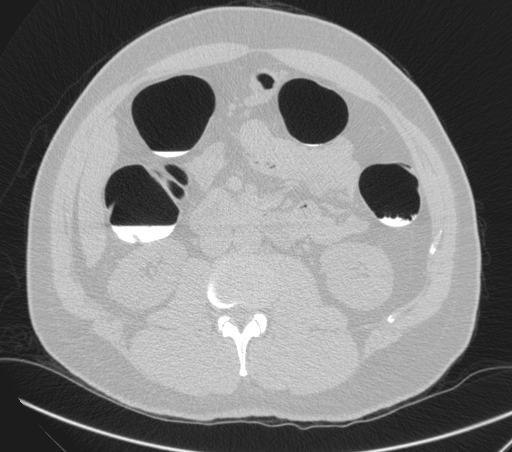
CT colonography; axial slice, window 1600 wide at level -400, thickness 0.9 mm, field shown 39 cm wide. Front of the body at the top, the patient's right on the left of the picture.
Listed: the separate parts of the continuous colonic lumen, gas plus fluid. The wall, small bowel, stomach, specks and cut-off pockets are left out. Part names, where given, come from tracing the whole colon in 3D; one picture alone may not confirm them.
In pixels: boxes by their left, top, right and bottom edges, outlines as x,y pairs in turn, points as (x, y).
The fluid lies against the back wall of the bowel, so the patient is supine (face up).
The slice lies about 6 cm above the iliac crests. The open lumen of the colon shows in 6 places.
Ascending colon, on the patient's right, at (l=105, t=165, r=177, b=242): 4.5 cm wide, 25% of it is fluid, tagged bright, near 710 HU, up to 15 mm deep, fluid at (l=112, t=223, r=173, b=242). Transverse colon, on the patient's right, at (l=132, t=76, r=214, b=156): 5.3 cm wide, fluid fills about 5%, tagged (710 HU), up to 5 mm deep, fluid at (l=154, t=150, r=185, b=156). Hepatic flexure running into the ascending colon, on the patient's right, at (l=166, t=165, r=185, b=183): 0.7 cm wide, filled with gas. Ascending colon near the hepatic flexure, on the patient's right, at (l=171, t=182, r=182, b=196): 0.7 cm wide, gas-filled, no fluid. Transverse colon, on the patient's left, at (l=279, t=79, r=347, b=142): 4.4 cm wide, no fluid. Descending colon, on the patient's left, at (l=359, t=164, r=419, b=226): 3.9 cm wide, 10% of it is fluid, contrast-tagged, about 650 HU, up to 9 mm deep, fluid at (l=380, t=215, r=410, b=226).
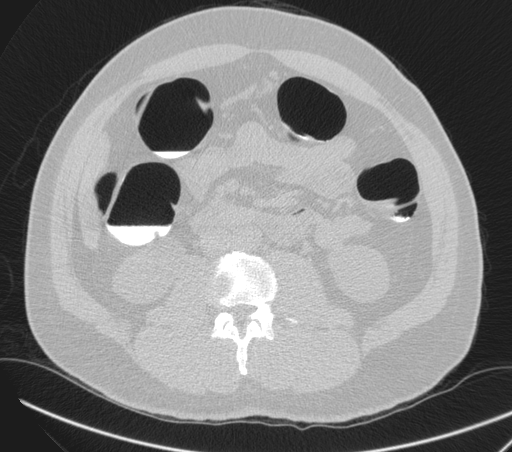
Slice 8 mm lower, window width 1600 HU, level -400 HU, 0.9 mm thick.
6 separate pieces of colon lumen.
Ascending colon, on the patient's right, at outline (108,174,113,174,115,177,109,200,105,209,103,210,100,208,99,205,99,194,97,192,97,184,103,177): 1.2 cm wide, gas-filled, no fluid. Ascending colon, on the patient's right, at (l=108, t=163, r=179, b=245): 4.3 cm wide, fluid fills about 25%, tagged (720 HU), up to 18 mm deep, fluid at (l=108, t=223, r=170, b=245). Transverse colon, on the patient's right, at (l=139, t=78, r=212, b=157): 4.7 cm wide, fluid fills about 5%, tagged bright, near 750 HU, up to 6 mm deep, fluid at (l=154, t=150, r=188, b=157). Transverse colon, on the patient's left, at (l=278, t=77, r=345, b=139): 3.9 cm wide, gas-filled, no fluid. Descending colon, on the patient's left, at (l=358, t=159, r=418, b=203): 2.8 cm wide, no fluid. Descending colon, on the patient's left, at (l=401, t=204, r=415, b=221): 0.8 cm wide, about 30% fluid, tagged bright, near 400 HU, up to 5 mm deep, fluid at (l=401, t=215, r=409, b=221).
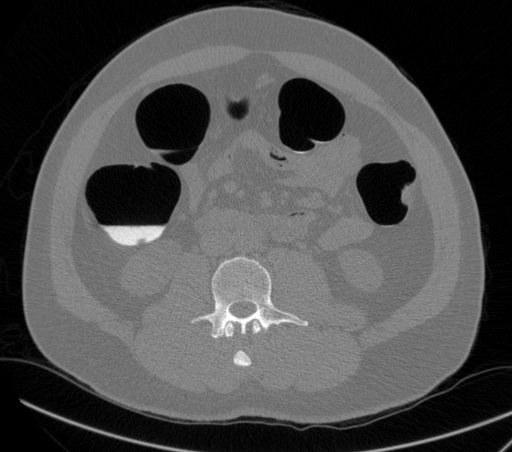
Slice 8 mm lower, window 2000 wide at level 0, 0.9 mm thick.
5 separate pieces of colon lumen.
Ascending colon, on the patient's right, at (l=86, t=163, r=179, b=245): 5.6 cm wide, fluid fills about 20%, tagged (730 HU), up to 18 mm deep, fluid at (l=103, t=223, r=164, b=245). Transverse colon, on the patient's right, at (l=136, t=84, r=208, b=163): 4.9 cm wide, gas only. Transverse colon, near the midline, at (l=231, t=104, r=244, b=117): 0.7 cm wide, gas only. Transverse colon, on the patient's left, at (l=279, t=79, r=343, b=150): 4.1 cm wide, gas only. Descending colon, on the patient's left, at (l=357, t=161, r=414, b=224): 3.2 cm wide, filled with gas.